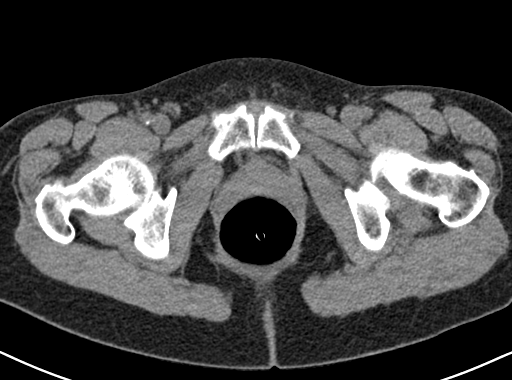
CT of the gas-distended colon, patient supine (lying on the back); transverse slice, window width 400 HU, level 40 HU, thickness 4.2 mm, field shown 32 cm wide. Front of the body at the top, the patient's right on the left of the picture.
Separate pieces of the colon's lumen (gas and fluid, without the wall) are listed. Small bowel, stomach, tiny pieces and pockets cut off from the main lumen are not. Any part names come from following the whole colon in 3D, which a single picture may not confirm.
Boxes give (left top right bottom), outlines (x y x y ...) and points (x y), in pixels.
Height: about 15 cm below the iliac crests. The open lumen of the colon shows in one place.
| Part | Side | Place | Width | Content |
| --- | --- | --- | --- | --- |
| rectum | near the midline | (222 201 293 258) | 3.5 cm | gas only |